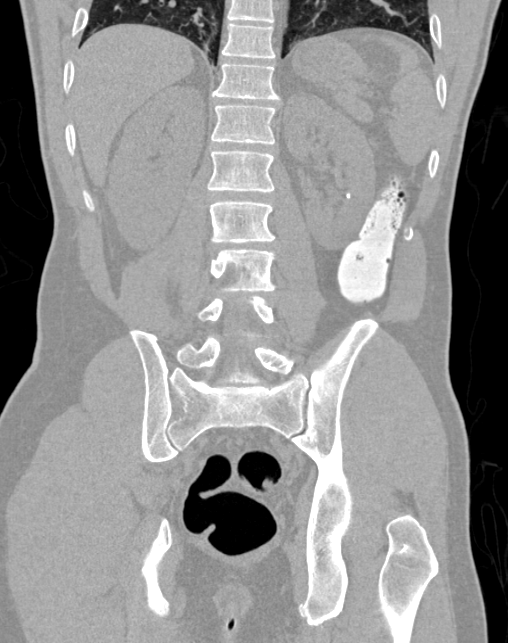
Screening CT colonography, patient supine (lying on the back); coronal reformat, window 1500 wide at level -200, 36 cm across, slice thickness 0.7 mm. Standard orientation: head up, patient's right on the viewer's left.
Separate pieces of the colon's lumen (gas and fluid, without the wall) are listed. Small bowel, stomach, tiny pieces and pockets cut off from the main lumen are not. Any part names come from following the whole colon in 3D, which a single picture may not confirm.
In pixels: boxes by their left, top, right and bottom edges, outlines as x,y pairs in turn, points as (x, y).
The open lumen of the colon shows in 3 places.
Rectum near the sigmoid colon, near the midline, at outline (215,455,227,460,229,476,221,484,197,494,206,500,221,493,237,493,263,505,274,521,275,532,255,548,225,553,209,540,216,528,214,523,200,532,192,532,185,524,184,509,190,487): 3.7 cm wide, filled with gas. Sigmoid colon, near the midline, at (l=238, t=452, r=280, b=488): 1.9 cm wide, gas-filled, no fluid. Descending colon, on the patient's left, at outline (390,186,402,190,404,207,387,261,385,286,381,295,372,301,353,303,340,290,341,259,346,248,359,239,371,209): 3.3 cm wide, fluid-filled, almost no gas, contrast-tagged, about 470 HU.